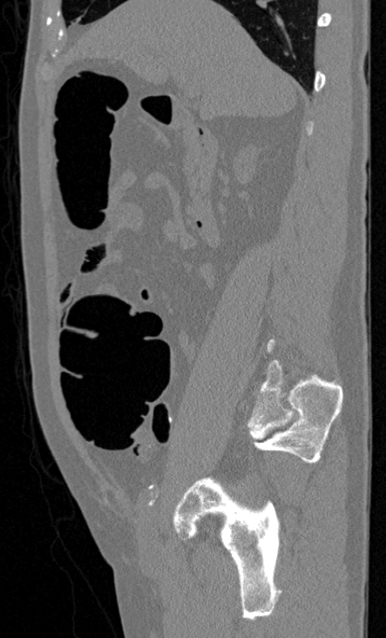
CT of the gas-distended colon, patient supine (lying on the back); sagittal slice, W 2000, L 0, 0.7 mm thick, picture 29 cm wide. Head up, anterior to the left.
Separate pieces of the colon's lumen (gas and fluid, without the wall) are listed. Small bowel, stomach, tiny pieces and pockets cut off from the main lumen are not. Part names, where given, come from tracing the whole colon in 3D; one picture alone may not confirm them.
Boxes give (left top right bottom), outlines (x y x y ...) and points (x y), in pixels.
The plane lies 5 cm right of the midline. 2 separate pieces of colon lumen.
1. Colon: (54 72 127 229); 4.0 cm wide; filled with gas.
2. Colon: (60 295 175 448); 5.7 cm wide; under 5% fluid, not tagged, about 60 HU, up to 5 mm deep, fluid at (169 358 175 377).